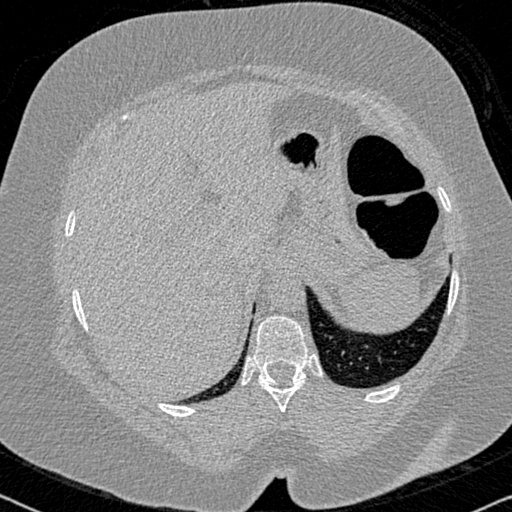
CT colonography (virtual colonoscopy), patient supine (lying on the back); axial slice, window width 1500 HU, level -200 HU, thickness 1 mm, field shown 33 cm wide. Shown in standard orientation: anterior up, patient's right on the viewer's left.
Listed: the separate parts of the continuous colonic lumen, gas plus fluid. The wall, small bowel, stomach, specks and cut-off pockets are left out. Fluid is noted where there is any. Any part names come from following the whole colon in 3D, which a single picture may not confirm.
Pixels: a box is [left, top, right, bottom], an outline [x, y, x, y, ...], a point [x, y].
Level: about 14 cm above the top of the iliac crests. Colon lumen: 2 pieces.
Colon, on the patient's left, at [347, 136, 423, 195]: 3.5 cm wide. Colon, on the patient's left, at [356, 192, 437, 257]: 3.3 cm wide.